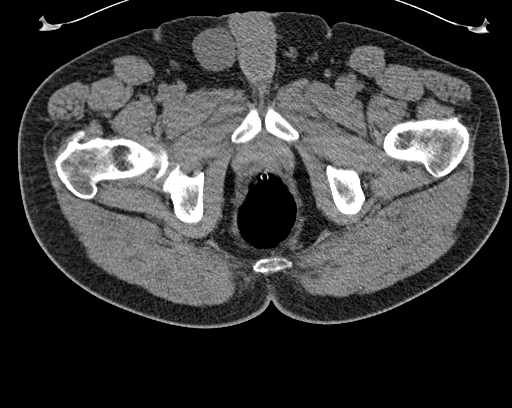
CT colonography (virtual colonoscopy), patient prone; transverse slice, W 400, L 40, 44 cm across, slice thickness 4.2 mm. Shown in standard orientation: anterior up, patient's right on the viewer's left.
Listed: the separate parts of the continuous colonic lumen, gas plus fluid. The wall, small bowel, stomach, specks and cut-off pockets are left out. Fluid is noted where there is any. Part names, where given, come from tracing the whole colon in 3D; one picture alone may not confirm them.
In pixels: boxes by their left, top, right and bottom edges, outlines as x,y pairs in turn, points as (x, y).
Level: about 18 cm below the iliac crests. One piece of colon lumen.
| Part | Side | Place | Width |
| --- | --- | --- | --- |
| rectum | near the midline | (l=240, t=176, r=294, b=245) | 4.1 cm |